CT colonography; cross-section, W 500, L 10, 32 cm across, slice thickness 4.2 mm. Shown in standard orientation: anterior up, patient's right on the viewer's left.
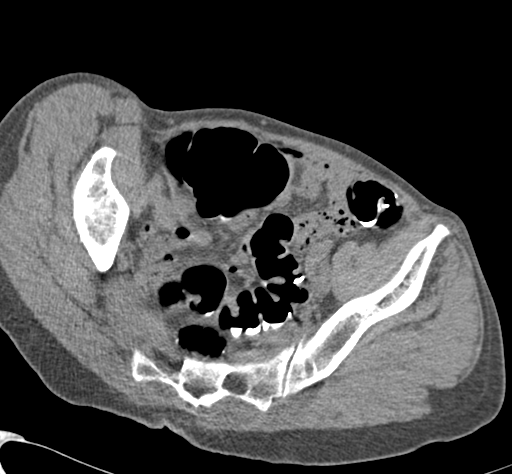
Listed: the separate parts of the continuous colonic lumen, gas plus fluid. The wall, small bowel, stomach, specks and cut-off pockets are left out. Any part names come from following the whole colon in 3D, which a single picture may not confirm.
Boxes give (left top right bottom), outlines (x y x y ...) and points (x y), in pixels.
The fluid lies against the back wall of the bowel, so the patient is supine (face up).
Level: about 10 cm below the iliac crests. Colon lumen: 6 pieces.
1. Cecum, near the midline: (168 129 287 215); 4.1 cm wide; gas-filled, no fluid.
2. Sigmoid colon near the rectum, on the patient's right: outline (190 328 197 328 201 332 208 331 214 334 216 341 221 342 222 346 216 352 214 348 211 348 210 350 206 351 202 349 199 345 190 346 188 344 185 344 182 341 182 333 184 330); 1.1 cm wide; gas only.
3. Sigmoid colon, on the patient's right: outline (195 268 213 269 220 273 224 278 224 286 214 307 211 309 203 311 199 308 203 301 202 292 198 289 191 289 185 281 184 277 186 273); 1.6 cm wide; filled with gas.
4. Sigmoid colon, near the midline: outline (272 215 291 224 288 238 275 239 283 251 274 259 291 257 296 266 290 274 299 276 293 284 305 298 289 299 290 309 277 325 268 325 271 321 259 309 259 329 234 335 231 323 222 324 225 309 230 319 238 319 241 295 247 292 257 306 260 289 277 304 282 296 269 286 288 282 281 273 264 277 253 252 254 236); 1.5 cm wide; fluid fills about 5%, tagged (780 HU), up to 7 mm deep, fluid at (229 325 259 335).
5. Sigmoid colon, on the patient's left: outline (368 182 375 183 383 190 389 191 392 194 393 199 391 204 389 204 386 202 386 196 384 194 380 195 374 201 373 218 375 219 375 222 372 225 366 226 360 222 360 219 352 206 358 196 355 184 365 184); 1.3 cm wide; fluid fills about 10%, contrast-tagged, about 1300 HU, up to 6 mm deep, fluid at (360 217 375 226).
6. Sigmoid colon, on the patient's left: (380 208 399 223); 0.6 cm wide; gas-filled, no fluid.